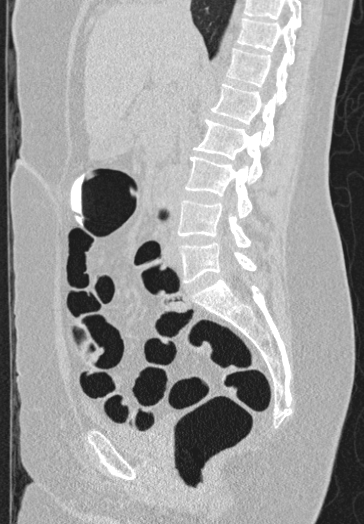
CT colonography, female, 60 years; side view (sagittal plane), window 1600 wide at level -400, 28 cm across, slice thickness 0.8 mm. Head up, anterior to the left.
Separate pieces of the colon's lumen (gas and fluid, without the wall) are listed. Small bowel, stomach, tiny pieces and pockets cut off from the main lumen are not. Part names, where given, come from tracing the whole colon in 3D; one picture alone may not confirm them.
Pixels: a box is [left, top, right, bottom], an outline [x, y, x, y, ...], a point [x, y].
The fluid lies against the front wall of the bowel, so the patient is prone.
The plane lies in the midline. 5 separate pieces of colon lumen.
1. Transverse colon: [71, 169, 135, 235]; 4.3 cm wide; 15% of it is fluid, tagged bright, near 700 HU, up to 12 mm deep, fluid at [71, 176, 85, 223].
2. Sigmoid colon: [169, 378, 208, 408]; 2.0 cm wide; gas only.
3. Rectum: outline [220, 396, 228, 398, 249, 414, 250, 429, 233, 445, 209, 456, 199, 469, 199, 481, 194, 486, 187, 484, 176, 468, 176, 426, 186, 414]; 3.9 cm wide; gas-filled, no fluid.
4. Sigmoid colon near the rectum: outline [201, 320, 216, 323, 234, 334, 248, 350, 250, 363, 245, 366, 234, 363, 223, 366, 213, 360, 211, 356, 213, 348, 209, 341, 203, 340, 199, 345, 190, 342, 189, 335, 194, 326]; 2.3 cm wide; gas only.
5. Upper rectum or lowest sigmoid colon: [225, 370, 269, 410]; 2.4 cm wide; gas only.